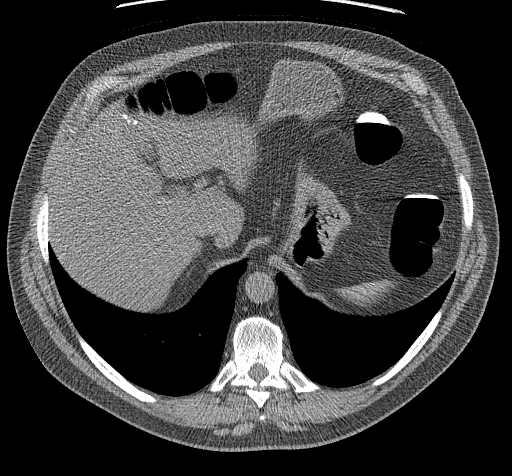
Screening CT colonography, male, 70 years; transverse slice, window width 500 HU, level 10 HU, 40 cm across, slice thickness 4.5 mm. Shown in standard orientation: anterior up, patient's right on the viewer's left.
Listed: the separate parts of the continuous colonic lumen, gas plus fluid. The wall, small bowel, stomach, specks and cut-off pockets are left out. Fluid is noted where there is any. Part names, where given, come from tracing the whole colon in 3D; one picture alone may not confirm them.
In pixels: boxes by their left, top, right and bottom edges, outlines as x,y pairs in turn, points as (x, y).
Position: prone (lying on the front), as the fluid layers on the anterior side.
Height: about 20 cm above the iliac crests. 6 separate pieces of colon lumen.
1. Transverse colon, on the patient's right: (l=145, t=86, r=160, b=108); 0.9 cm wide.
2. Transverse colon, on the patient's right: (l=159, t=82, r=167, b=102); 0.5 cm wide.
3. Transverse colon, on the patient's right: (l=167, t=72, r=205, b=110); 2.6 cm wide.
4. Transverse colon, on the patient's right: (l=206, t=77, r=231, b=98); 1.6 cm wide.
5. Transverse colon, on the patient's left: (l=356, t=113, r=400, b=163); 3.0 cm wide; about 15% fluid, contrast-tagged, about 1050 HU, up to 11 mm deep, fluid at (l=358, t=113, r=389, b=126).
6. Descending colon, on the patient's left: (l=391, t=195, r=442, b=271); 3.2 cm wide; fluid fills about 5%, tagged bright, near 610 HU, up to 4 mm deep, fluid at (l=406, t=195, r=434, b=199).